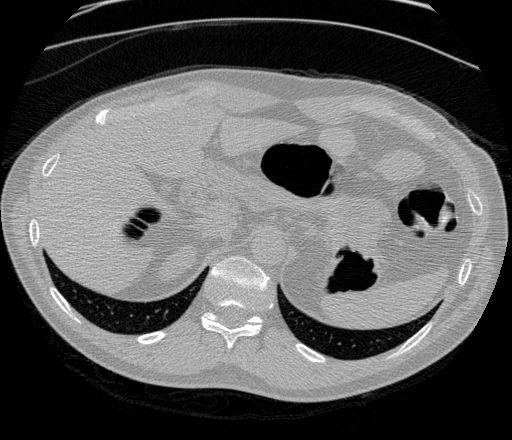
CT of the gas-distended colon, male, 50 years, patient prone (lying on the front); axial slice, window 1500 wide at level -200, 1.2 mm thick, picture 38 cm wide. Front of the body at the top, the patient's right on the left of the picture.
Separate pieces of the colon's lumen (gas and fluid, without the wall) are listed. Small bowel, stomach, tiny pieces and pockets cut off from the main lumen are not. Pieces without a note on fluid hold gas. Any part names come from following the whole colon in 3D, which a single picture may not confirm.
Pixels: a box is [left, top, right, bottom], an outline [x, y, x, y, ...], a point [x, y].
The slice lies about 17 cm above the iliac crests. The open lumen of the colon shows in 4 places.
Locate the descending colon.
On the patient's left, [398, 190, 444, 225], 1.9 cm wide.
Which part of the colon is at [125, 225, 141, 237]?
Right colic (hepatic) flexure, 0.5 cm wide.
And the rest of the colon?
Transverse colon running into the right colic (hepatic) flexure, on the patient's right, [138, 209, 159, 222], 0.9 cm wide.
Transverse colon, on the patient's left, [261, 144, 331, 196], 3.6 cm wide.
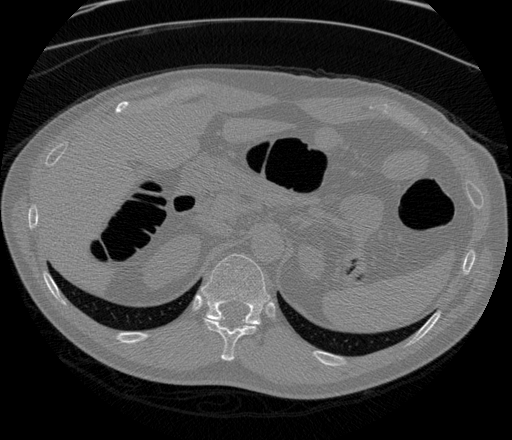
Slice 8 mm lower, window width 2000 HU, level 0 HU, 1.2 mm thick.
6 separate pieces of colon lumen.
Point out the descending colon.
On the patient's left, [399, 179, 453, 229], 3.3 cm wide.
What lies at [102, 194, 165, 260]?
Transverse colon running into the right colic (hepatic) flexure, 2.5 cm wide.
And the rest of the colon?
Right colic (hepatic) flexure, on the patient's right, [91, 241, 106, 260], 0.8 cm wide.
Transverse colon near the right colic (hepatic) flexure, on the patient's right, [141, 182, 160, 191], 0.6 cm wide.
Transverse colon, near the midline, outline [266, 142, 268, 143, 268, 146, 266, 148, 264, 158, 258, 172, 249, 165, 247, 160, 247, 154, 252, 148], 1.2 cm wide.
Transverse colon, on the patient's left, [266, 138, 326, 191], 3.3 cm wide.
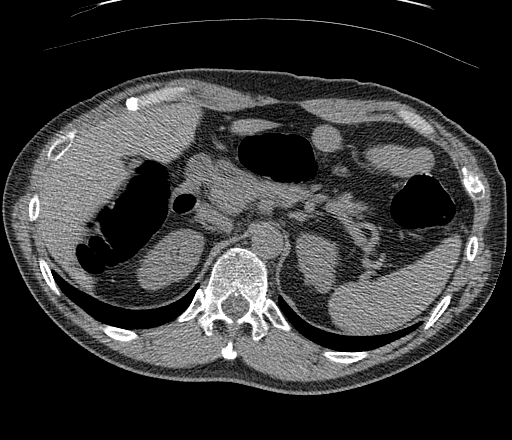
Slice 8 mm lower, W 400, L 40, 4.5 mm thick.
7 separate pieces of colon lumen.
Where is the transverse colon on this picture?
Transverse colon running into the right colic (hepatic) flexure, on the patient's right, outline [128, 193, 145, 194, 166, 200, 166, 212, 147, 240, 131, 255, 123, 258, 112, 239, 102, 229, 102, 216, 113, 211, 117, 201], 3.4 cm wide; transverse colon running into the right colic (hepatic) flexure, on the patient's right, [129, 176, 168, 196], 1.1 cm wide; on the patient's right, [140, 164, 165, 176], 0.8 cm wide; on the patient's left, [239, 135, 313, 180], 3.2 cm wide.
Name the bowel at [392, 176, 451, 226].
Descending colon, 3.2 cm wide.
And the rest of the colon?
Right colic (hepatic) flexure, on the patient's right, outline [80, 246, 86, 247, 100, 262, 101, 268, 99, 270, 89, 270, 81, 263, 78, 253, 78, 250, 81, 247], 1.1 cm wide.
Right colic (hepatic) flexure, on the patient's right, outline [95, 238, 100, 239, 115, 257, 116, 261, 114, 264, 110, 265, 107, 263, 101, 254, 92, 246, 93, 245, 90, 243, 90, 240], 0.8 cm wide.